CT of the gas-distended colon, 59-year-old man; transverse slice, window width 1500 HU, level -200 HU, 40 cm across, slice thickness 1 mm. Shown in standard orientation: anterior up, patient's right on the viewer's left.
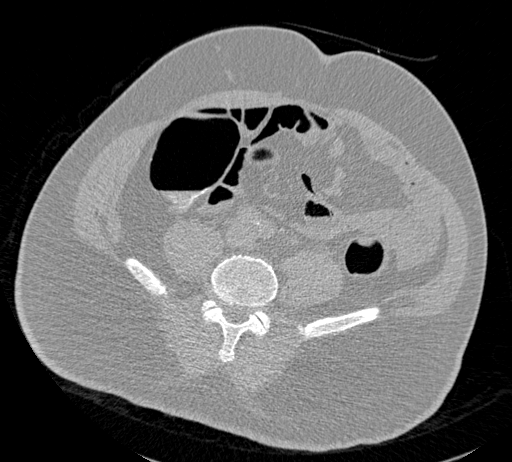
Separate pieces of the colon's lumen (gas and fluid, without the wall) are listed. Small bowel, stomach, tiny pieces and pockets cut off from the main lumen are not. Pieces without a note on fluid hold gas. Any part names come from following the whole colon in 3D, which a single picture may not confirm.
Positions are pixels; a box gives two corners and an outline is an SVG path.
Position: supine, as the fluid layers on the back side.
Level: about 1 cm below the iliac crests. 3 separate pieces of colon lumen.
1. Cecum, on the patient's right: x1=150 y1=118 x2=239 y2=210; 5.5 cm wide; 10% of it is fluid, near 140 HU, fluid at x1=157 y1=186 x2=209 y2=210.
2. Cecum, near the midline: x1=201 y1=109 x2=225 y2=112; 0.3 cm wide.
3. Descending colon near the sigmoid colon, on the patient's left: x1=346 y1=243 x2=382 y2=272; 2.0 cm wide.